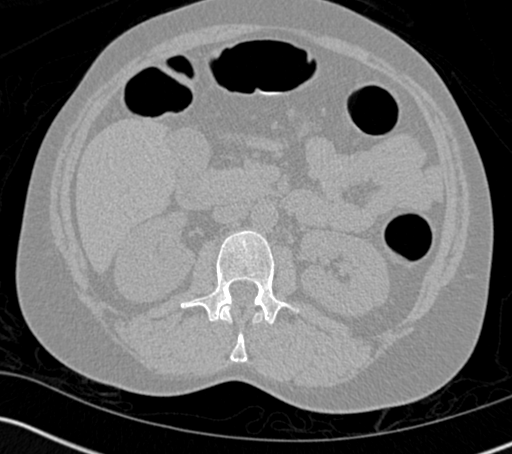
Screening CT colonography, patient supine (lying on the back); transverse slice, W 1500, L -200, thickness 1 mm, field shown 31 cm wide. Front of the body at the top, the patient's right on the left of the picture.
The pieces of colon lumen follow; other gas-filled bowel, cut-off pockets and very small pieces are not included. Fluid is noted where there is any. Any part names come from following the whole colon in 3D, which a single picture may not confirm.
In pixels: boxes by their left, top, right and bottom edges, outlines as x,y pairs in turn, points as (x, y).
Height: about 7 cm above the iliac crests. The open lumen of the colon shows in 5 places.
| Part | Side | Place | Width | Content |
| --- | --- | --- | --- | --- |
| transverse colon | on the patient's right | (l=125, t=67, r=191, b=116) | 2.8 cm | gas |
| transverse colon | on the patient's right | (l=168, t=56, r=192, b=77) | 0.9 cm | gas |
| transverse colon | near the midline | (l=211, t=41, r=315, b=95) | 3.2 cm | under 5% fluid, tagged bright, near 270 HU, up to 5 mm deep, fluid at (l=258, t=88, r=283, b=95) |
| transverse colon near the splenic flexure | on the patient's left | (l=348, t=86, r=397, b=134) | 2.7 cm | gas |
| descending colon | on the patient's left | (l=385, t=214, r=430, b=259) | 2.5 cm | gas |